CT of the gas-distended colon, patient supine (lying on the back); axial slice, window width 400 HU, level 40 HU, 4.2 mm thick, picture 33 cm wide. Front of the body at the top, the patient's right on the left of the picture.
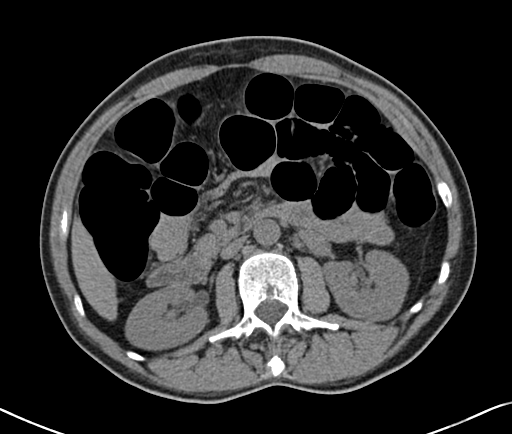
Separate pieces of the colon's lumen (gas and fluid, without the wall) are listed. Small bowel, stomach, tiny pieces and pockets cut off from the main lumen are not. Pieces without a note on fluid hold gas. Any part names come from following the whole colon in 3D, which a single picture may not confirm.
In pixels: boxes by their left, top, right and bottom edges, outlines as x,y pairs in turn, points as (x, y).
Height: about 8 cm above the iliac crests. Colon lumen: 5 pieces.
1. Colon, on the patient's right: (l=80, t=152, r=158, b=279); 3.9 cm wide.
2. Colon, on the patient's right: (l=117, t=100, r=169, b=161); 3.0 cm wide.
3. Colon, on the patient's right: (l=183, t=100, r=194, b=115); 0.7 cm wide.
4. Colon, near the midline: (l=221, t=117, r=273, b=168); 2.9 cm wide.
5. Colon, on the patient's left: (l=395, t=166, r=434, b=223); 2.2 cm wide.